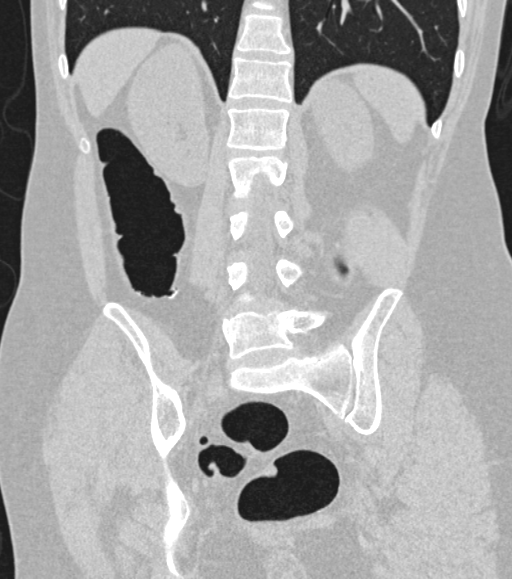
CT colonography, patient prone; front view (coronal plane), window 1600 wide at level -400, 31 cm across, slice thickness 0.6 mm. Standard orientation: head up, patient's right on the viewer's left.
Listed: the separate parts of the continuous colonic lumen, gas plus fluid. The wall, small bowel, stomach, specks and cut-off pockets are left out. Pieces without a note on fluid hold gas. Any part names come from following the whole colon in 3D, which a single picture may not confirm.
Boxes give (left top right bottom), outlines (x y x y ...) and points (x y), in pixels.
The open lumen of the colon shows in 3 places.
1. Ascending colon near the cecum, on the patient's right: outline (106 129 118 131 136 148 152 174 163 182 173 210 181 219 183 241 171 255 175 269 170 294 148 296 135 289 124 266 125 259 118 247 123 235 117 233 104 178 108 163 101 160 97 141 97 135); 3.6 cm wide.
2. Upper rectum or lowest sigmoid colon, near the midline: (222 403 287 451); 2.6 cm wide.
3. Rectum: (239 450 338 520); 3.6 cm wide.